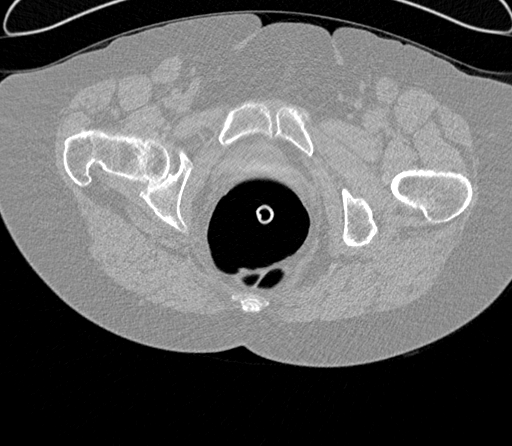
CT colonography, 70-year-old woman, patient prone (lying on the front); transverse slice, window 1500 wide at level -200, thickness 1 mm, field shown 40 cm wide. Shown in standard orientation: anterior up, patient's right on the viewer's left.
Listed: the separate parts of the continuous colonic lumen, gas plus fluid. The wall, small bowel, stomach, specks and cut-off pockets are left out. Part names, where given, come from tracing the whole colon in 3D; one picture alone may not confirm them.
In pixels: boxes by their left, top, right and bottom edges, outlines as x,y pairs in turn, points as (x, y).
The slice lies about 17 cm below the iliac crests. 2 separate pieces of colon lumen.
1. Rectum, near the midline: (l=208, t=180, r=309, b=272) (without the non-lumen island at outline (262,203,267,203,275,213,273,219,266,225,262,225,257,220,254,211)); 4.4 cm wide; no fluid.
2. Colonic loop, near the midline: outline (274,270,280,270,281,273,281,276,277,282,271,286,260,286,259,284,262,279,269,272); 1.0 cm wide; no fluid.
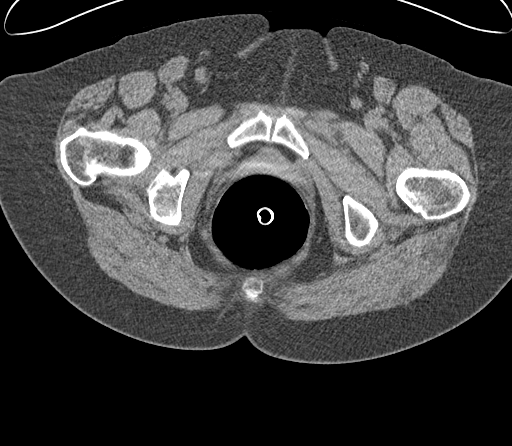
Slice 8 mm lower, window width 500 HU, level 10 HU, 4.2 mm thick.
Colon lumen: one piece.
1. Rectum, near the midline: (l=213, t=178, r=308, b=267) (less an island that is not lumen, at outline (263,204,268,205,275,212,275,219,270,225,266,227,261,226,257,222,255,217,255,211)); 3.6 cm wide; filled with gas.
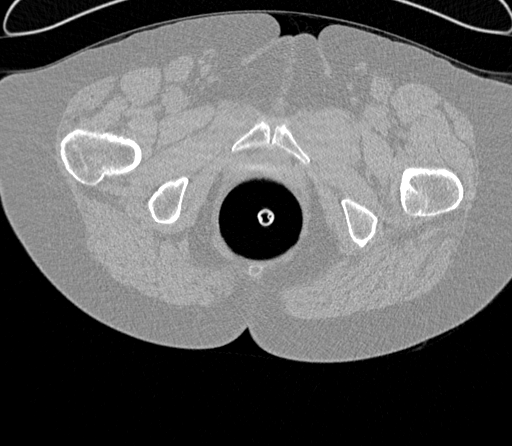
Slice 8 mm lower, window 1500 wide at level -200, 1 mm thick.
One piece of colon lumen.
1. Rectum, near the midline: (l=219, t=180, r=301, b=259) (without the non-lumen island at outline (264,206,271,209,275,214,274,221,265,228,258,223,256,218,256,213)); 3.0 cm wide; filled with gas.